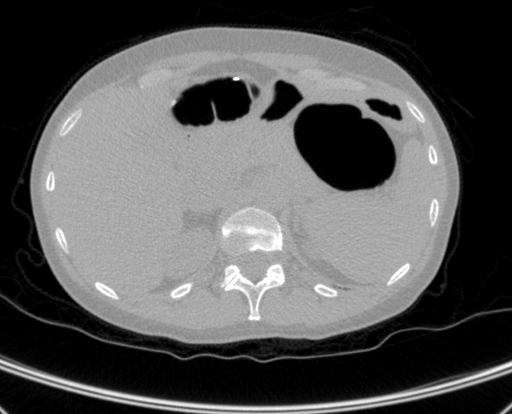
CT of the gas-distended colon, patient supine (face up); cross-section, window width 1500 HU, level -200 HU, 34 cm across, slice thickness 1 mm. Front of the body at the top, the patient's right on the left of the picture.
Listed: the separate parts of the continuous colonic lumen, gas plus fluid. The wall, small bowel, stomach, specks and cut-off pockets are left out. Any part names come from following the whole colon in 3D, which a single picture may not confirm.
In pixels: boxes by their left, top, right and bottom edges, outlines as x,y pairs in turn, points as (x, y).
Level: about 13 cm above the top of the iliac crests. 2 separate pieces of colon lumen.
| Part | Side | Place | Width | Content |
| --- | --- | --- | --- | --- |
| transverse colon running into the hepatic flexure | on the patient's right | (l=174, t=78, r=250, b=124) | 2.3 cm | no fluid |
| splenic flexure | on the patient's left | (l=295, t=104, r=394, b=189) | 4.8 cm | gas-filled, no fluid |